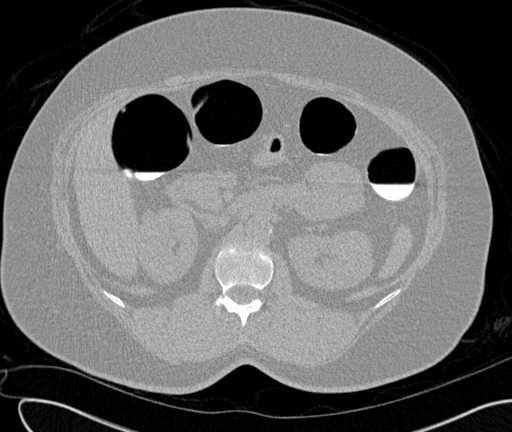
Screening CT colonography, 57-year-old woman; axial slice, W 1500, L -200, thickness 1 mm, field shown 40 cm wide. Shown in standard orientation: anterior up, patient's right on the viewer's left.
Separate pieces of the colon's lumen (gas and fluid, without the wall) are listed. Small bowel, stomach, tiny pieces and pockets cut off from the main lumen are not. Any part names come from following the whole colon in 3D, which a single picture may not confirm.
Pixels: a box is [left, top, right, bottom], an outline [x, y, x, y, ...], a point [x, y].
Position: supine (lying on the back), as the fluid layers on the back side.
Height: about 11 cm above the iliac crests. 4 separate pieces of colon lumen.
Ascending colon near the right colic (hepatic) flexure, on the patient's right, at [112, 95, 191, 179]: 5.6 cm wide, 5% of it is fluid, contrast-tagged, about 930 HU, up to 10 mm deep, fluid at [121, 167, 164, 179]. Transverse colon near the right colic (hepatic) flexure, near the midline, at [192, 80, 261, 146]: 4.4 cm wide, no fluid. Transverse colon, on the patient's left, at [300, 98, 355, 152]: 4.0 cm wide, no fluid. Descending colon, on the patient's left, at [368, 148, 414, 200]: 3.5 cm wide, fluid fills about 30%, tagged bright, near 890 HU, up to 15 mm deep, fluid at [371, 182, 412, 200].